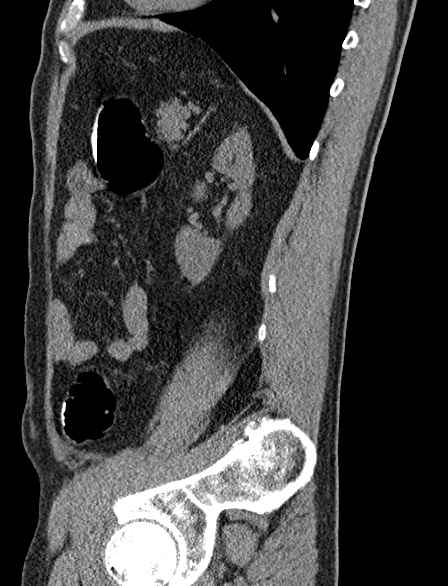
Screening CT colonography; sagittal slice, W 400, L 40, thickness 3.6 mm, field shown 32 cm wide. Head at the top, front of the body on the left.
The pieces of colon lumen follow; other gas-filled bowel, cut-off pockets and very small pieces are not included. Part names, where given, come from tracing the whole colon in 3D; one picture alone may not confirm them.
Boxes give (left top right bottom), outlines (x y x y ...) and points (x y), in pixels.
Position: prone (lying on the front), as the fluid layers on the front side.
The plane lies 6 cm left of the midline. The open lumen of the colon shows in 2 places.
1. Loop of colon: (65 375 113 438); 2.5 cm wide; gas-filled; some tagged residue lies along the wall.
2. Loop of colon: (92 101 161 192); 3.8 cm wide; about 5% fluid, tagged (760 HU), up to 6 mm deep, fluid at (92 123 99 153).